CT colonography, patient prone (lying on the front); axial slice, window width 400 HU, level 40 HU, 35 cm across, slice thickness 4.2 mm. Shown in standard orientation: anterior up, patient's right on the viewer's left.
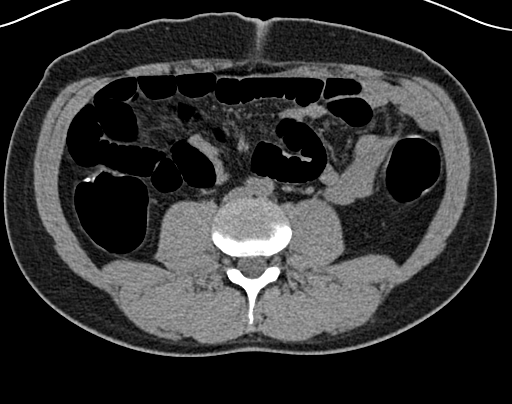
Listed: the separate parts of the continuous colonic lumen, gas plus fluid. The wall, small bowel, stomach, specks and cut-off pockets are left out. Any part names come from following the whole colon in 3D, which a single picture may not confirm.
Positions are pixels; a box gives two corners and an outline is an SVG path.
The slice lies about 4 cm above the iliac crests. The open lumen of the colon shows in 2 places.
1. Ascending colon, on the patient's right: x1=76 y1=173 x2=146 y2=250; 4.4 cm wide; no fluid.
2. Descending colon, on the patient's left: x1=388 y1=140 x2=438 y2=198; 3.2 cm wide; no fluid.